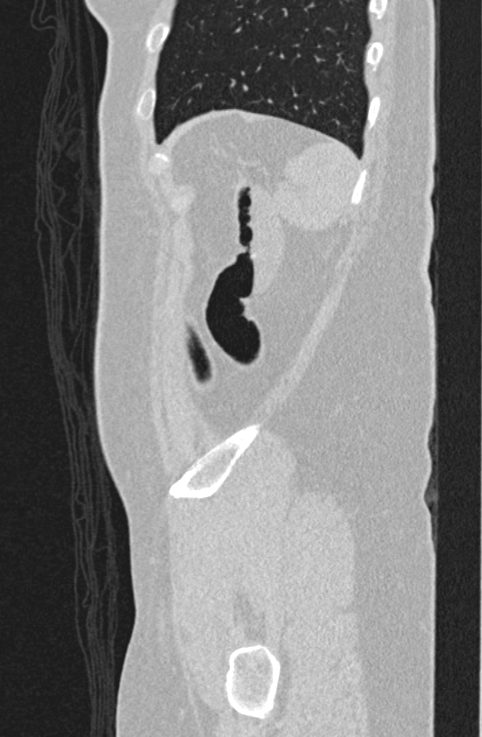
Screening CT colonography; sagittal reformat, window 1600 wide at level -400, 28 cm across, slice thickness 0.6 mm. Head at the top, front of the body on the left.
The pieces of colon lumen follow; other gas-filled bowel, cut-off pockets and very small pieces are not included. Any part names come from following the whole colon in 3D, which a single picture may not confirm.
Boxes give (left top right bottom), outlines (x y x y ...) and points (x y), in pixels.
The fluid lies against the back wall of the bowel, so the patient is supine.
The plane lies 10 cm left of the midline. One piece of colon lumen.
1. Descending colon: outline (246 188 247 195 253 188 266 192 267 211 278 220 281 236 274 244 278 264 272 279 249 303 246 312 240 314 253 323 258 333 254 357 243 362 217 342 209 328 207 308 220 274 234 265 252 242 251 238 248 245 243 245 240 238 239 199); 2.4 cm wide; fluid fills about 40%, untagged (20 HU), up to 25 mm deep, fluid at (240 188 281 312).